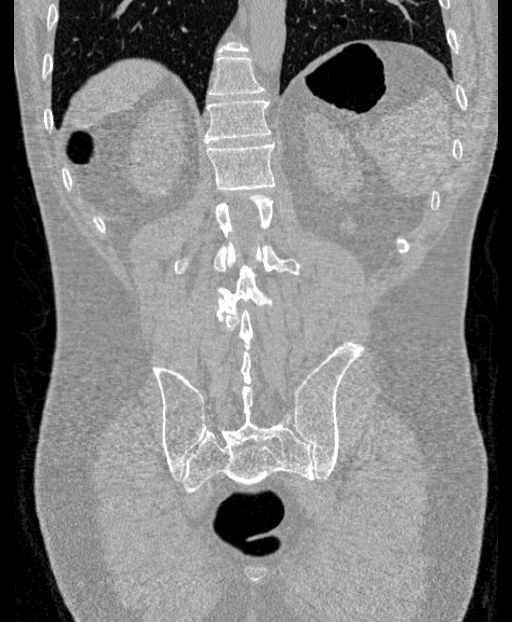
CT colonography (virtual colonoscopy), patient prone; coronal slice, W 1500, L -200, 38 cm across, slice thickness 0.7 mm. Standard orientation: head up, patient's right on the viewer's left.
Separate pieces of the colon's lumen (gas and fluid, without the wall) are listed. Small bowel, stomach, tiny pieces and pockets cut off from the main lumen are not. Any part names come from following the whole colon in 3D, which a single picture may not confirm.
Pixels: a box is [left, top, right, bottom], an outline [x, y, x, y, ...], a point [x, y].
The open lumen of the colon shows in 2 places.
| Part | Side | Place | Width | Content |
| --- | --- | --- | --- | --- |
| right colic (hepatic) flexure | on the patient's right | [67, 132, 92, 163] | 1.7 cm | gas only |
| rectum | near the midline | [214, 492, 283, 555] | 3.2 cm | gas-filled, no fluid |